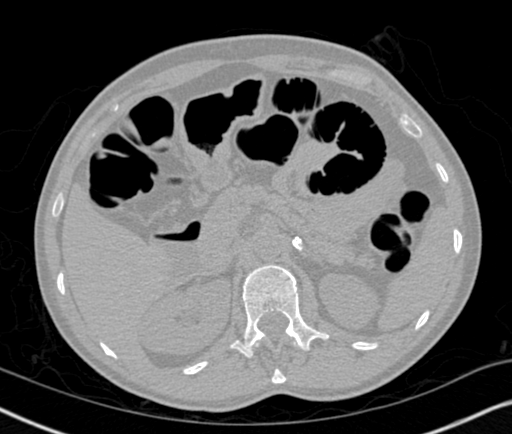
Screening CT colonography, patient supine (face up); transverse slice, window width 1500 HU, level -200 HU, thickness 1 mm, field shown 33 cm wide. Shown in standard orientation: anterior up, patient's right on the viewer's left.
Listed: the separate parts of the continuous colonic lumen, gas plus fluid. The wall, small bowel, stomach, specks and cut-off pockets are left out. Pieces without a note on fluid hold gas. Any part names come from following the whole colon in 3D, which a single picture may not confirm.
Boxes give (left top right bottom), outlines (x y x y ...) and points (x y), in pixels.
The slice lies about 12 cm above the iliac crests. The open lumen of the colon shows in 5 places.
Colonic loop, on the patient's right, at outline (112 134 118 135 144 154 154 163 156 172 149 172 152 185 147 191 139 188 127 198 106 195 116 204 104 206 91 196 91 158 94 155 97 160 101 160 108 154 121 158 130 156 103 146 104 139): 2.5 cm wide. Colonic loop, on the patient's right, at (130 97 172 144): 2.5 cm wide. Colonic loop, near the midline, at (237 115 297 164): 2.4 cm wide. Colonic loop, on the patient's left, at outline (388 214 396 216 398 223 385 224 398 237 401 246 409 253 407 261 401 268 395 271 390 270 386 266 386 261 393 251 391 249 379 248 373 243 371 237 374 224 382 215): 1.4 cm wide. Colonic loop, on the patient's left, at (401 192 428 220): 1.6 cm wide.